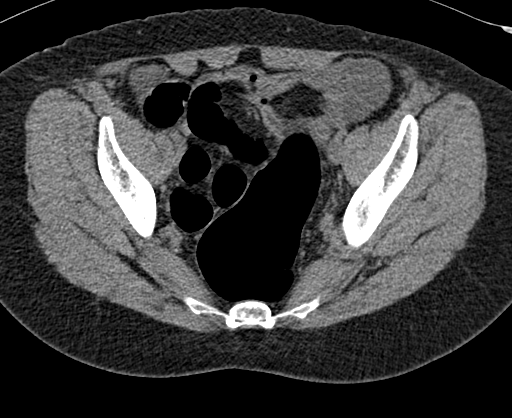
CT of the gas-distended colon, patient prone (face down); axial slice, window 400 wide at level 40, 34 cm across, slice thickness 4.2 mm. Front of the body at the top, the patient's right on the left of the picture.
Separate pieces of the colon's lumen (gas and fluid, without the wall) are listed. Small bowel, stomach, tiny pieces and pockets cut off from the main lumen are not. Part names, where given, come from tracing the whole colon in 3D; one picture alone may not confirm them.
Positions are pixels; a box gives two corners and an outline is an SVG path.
Level: about 9 cm below the top of the iliac crests. The open lumen of the colon shows in one place.
1. Loop of colon, across the midline: outline M292 139H303L311 145L318 177L294 255L289 264L280 267L289 277L287 286L267 299L226 297L203 272L198 257L200 241L219 218L240 203L256 176L278 159Z; 5.5 cm wide; filled with gas.
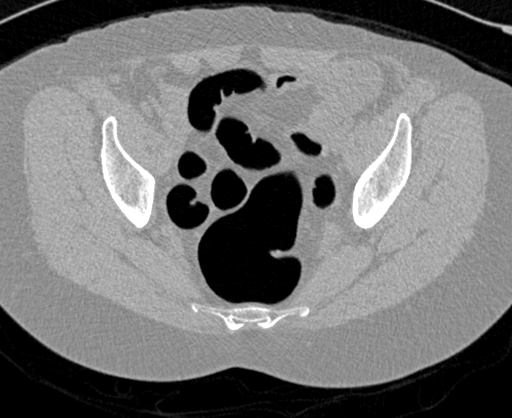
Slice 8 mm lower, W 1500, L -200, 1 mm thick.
One piece of colon lumen.
1. Loop of colon, near the midline: x1=198 y1=174 x2=301 y2=303; 4.6 cm wide; gas only.
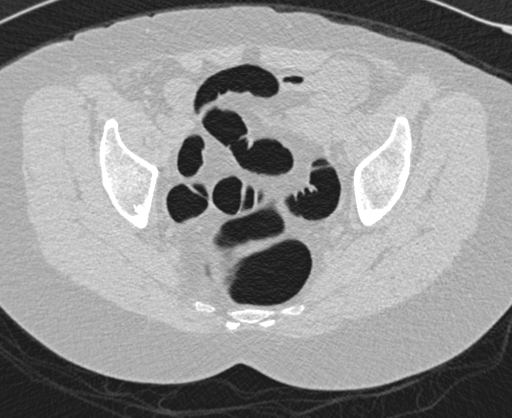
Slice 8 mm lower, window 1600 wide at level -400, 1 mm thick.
2 separate pieces of colon lumen.
1. Loop of colon, near the midline: outline M262 210H272L277 214L282 221L283 227L281 231L263 237L248 238L241 242L228 241L231 245L225 243L221 245L218 243L222 236V227L226 223Z; 1.7 cm wide; gas only.
2. Loop of colon, near the midline: x1=231 y1=241 x2=311 y2=304; 3.5 cm wide; gas-filled, no fluid.